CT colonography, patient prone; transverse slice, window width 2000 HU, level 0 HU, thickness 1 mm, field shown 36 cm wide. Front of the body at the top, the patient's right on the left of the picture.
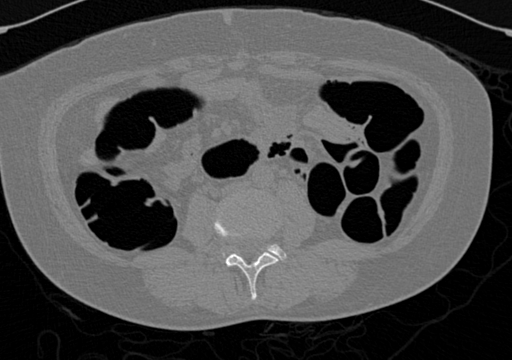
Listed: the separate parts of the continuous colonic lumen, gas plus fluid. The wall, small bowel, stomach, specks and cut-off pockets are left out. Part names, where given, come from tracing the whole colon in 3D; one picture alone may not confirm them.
Boxes give (left top right bottom), outlines (x y x y ...) and points (x y), in pixels.
Level: about 4 cm above the iliac crests. The open lumen of the colon shows in 7 places.
| Part | Side | Place | Width | Content |
| --- | --- | --- | --- | --- |
| ascending colon near the cecum | on the patient's right | (75 173 176 249) | 3.6 cm | gas-filled, no fluid |
| transverse colon | on the patient's right | outline (158 89 179 89 193 96 198 103 192 107 190 116 168 127 160 125 149 115 147 119 153 124 154 134 146 146 124 148 118 144 116 148 119 151 113 157 100 157 96 151 96 140 105 129 113 108 139 93) | 2.9 cm | no fluid |
| sigmoid colon | near the midline | (202 139 258 177) | 2.4 cm | filled with gas |
| transverse colon | on the patient's left | outline (328 81 349 85 354 82 393 85 421 109 422 121 392 148 376 151 365 135 365 128 373 116 368 114 364 122 357 123 340 115 321 96 322 87) | 3.2 cm | no fluid |
| descending colon | on the patient's left | (342 197 382 242) | 2.5 cm | gas only |
| descending colon | on the patient's left | outline (411 177 416 179 415 190 411 192 410 199 402 209 396 227 388 235 386 231 387 222 385 211 382 207 381 197 393 184 402 182) | 1.8 cm | gas-filled, no fluid |
| descending colon | on the patient's left | (395 140 419 172) | 1.4 cm | no fluid |